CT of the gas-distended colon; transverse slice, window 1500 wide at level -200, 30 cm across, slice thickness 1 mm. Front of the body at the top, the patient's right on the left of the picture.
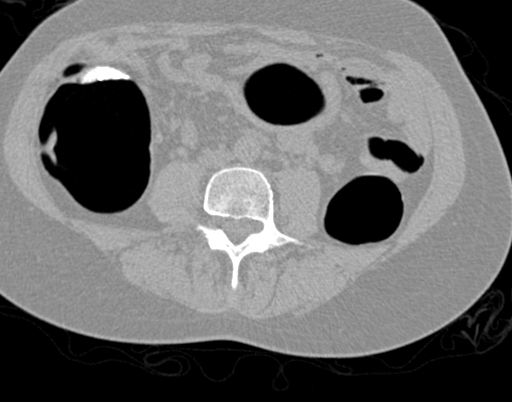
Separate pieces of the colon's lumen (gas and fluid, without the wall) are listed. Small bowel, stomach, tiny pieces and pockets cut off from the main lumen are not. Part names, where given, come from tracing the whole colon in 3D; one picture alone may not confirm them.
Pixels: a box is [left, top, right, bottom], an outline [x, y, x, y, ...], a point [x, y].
Patient prone (face down): fluid settles along the anterior wall.
The slice lies about 2 cm above the top of the iliac crests. 3 separate pieces of colon lumen.
Upper cecum or lowest ascending colon, on the patient's right, at [39, 66, 149, 212]: 5.4 cm wide, fluid fills about 5%, tagged (950 HU), up to 11 mm deep, fluid at [81, 66, 129, 84]. Sigmoid colon, near the midline, at [245, 64, 322, 124]: 3.5 cm wide, gas-filled, no fluid. Descending colon, on the patient's left, at [325, 176, 402, 243]: 3.8 cm wide, no fluid.